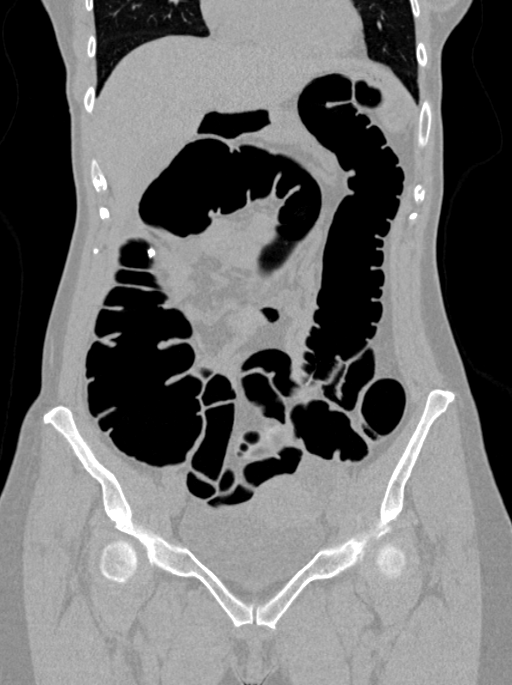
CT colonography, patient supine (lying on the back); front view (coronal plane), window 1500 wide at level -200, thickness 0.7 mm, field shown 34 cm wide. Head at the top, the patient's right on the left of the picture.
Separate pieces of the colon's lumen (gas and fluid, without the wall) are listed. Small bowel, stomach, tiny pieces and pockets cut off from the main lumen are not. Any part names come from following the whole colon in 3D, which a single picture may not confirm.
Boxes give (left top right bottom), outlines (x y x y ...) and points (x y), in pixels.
8 separate pieces of colon lumen.
Cecum near the ascending colon, on the patient's right, at (86 287 201 466): 5.2 cm wide, gas-filled, no fluid. Ascending colon, on the patient's right, at outline (121 269 124 269 125 271 146 272 151 274 154 279 153 282 157 285 156 288 154 286 143 284 119 282 116 279 116 274): 0.9 cm wide, no fluid. Ascending colon, on the patient's right, at (120 241 150 267): 1.6 cm wide, no fluid. Transverse colon running into the hepatic flexure, across the midline, at outline (204 139 220 141 230 153 239 153 241 146 252 146 273 156 278 154 296 163 317 184 320 207 315 221 273 266 263 266 261 257 278 241 281 207 301 188 297 183 278 197 280 170 264 197 251 199 251 190 247 188 241 207 227 213 222 213 220 206 216 211 209 209 210 222 198 233 181 236 141 217 140 202 150 184 186 145): 4.5 cm wide, filled with gas. Sigmoid colon, on the patient's left, at outline (312 401 325 402 330 412 343 413 349 420 349 427 366 445 366 453 360 459 342 460 339 448 334 449 328 459 307 449 303 438 296 435 291 414 296 406 302 406 305 410): 2.8 cm wide, no fluid. Transverse colon near the splenic flexure, on the patient's left, at outline (330 74 350 81 350 98 326 101 324 107 350 103 355 116 365 115 365 128 376 126 382 133 380 149 390 148 403 180 394 216 385 219 387 233 373 235 382 241 375 247 382 261 369 268 383 274 380 296 369 299 381 304 379 319 370 322 373 336 346 359 336 353 320 379 313 376 315 369 305 369 310 364 305 353 315 353 306 341 312 327 321 327 314 315 320 308 325 245 339 205 355 193 348 180 356 171 343 169 336 154 308 130 298 101 313 80): 3.6 cm wide, filled with gas. Splenic flexure, on the patient's left, at (355 81 380 106): 1.2 cm wide, no fluid. Sigmoid-descending junction, on the patient's left, at (362 378 404 434): 2.7 cm wide, gas only.